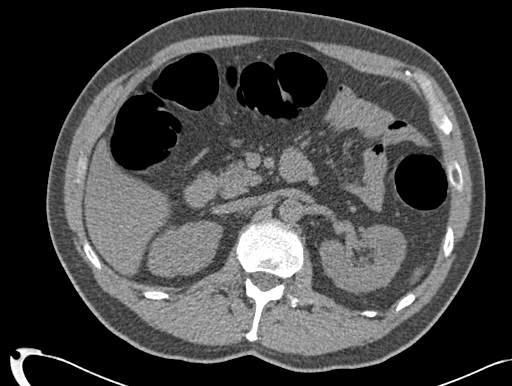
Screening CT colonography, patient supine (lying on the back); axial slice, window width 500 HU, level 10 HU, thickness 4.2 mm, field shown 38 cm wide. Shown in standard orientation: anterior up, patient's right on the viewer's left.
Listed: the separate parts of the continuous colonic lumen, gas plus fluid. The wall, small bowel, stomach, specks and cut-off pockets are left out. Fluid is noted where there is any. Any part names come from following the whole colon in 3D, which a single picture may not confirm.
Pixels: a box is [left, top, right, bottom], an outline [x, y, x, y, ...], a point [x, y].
Height: about 11 cm above the iliac crests. 5 separate pieces of colon lumen.
1. Ascending colon near the right colic (hepatic) flexure, on the patient's right: [113, 96, 175, 167]; 2.8 cm wide.
2. Right colic (hepatic) flexure, on the patient's right: [161, 54, 217, 108]; 3.1 cm wide.
3. Transverse colon, near the midline: outline [259, 63, 272, 71, 275, 86, 279, 93, 280, 108, 289, 108, 287, 113, 282, 111, 276, 115, 263, 112, 257, 105, 251, 106, 248, 103, 245, 90, 241, 84, 242, 74, 251, 65]; 2.4 cm wide.
4. Transverse colon, on the patient's left: [277, 54, 322, 105]; 2.8 cm wide.
5. Descending colon, on the patient's left: [396, 157, 445, 208]; 3.5 cm wide.